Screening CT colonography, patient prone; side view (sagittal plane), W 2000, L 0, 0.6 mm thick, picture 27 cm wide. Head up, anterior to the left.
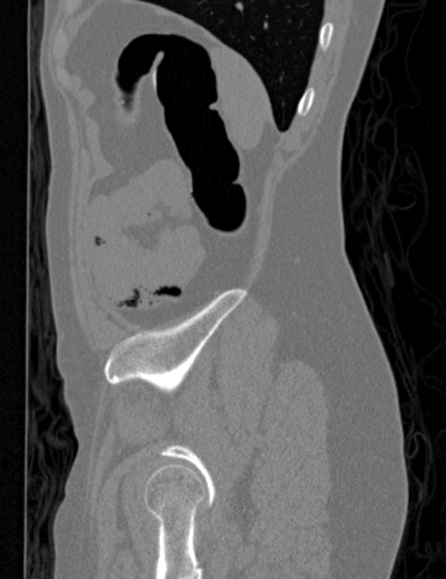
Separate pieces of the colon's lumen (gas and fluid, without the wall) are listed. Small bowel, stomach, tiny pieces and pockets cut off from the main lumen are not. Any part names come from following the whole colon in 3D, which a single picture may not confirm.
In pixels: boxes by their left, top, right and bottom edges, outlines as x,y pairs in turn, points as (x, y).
The plane lies 10 cm left of the midline. The open lumen of the colon shows in one place.
| Part | Place | Width | Content |
| --- | --- | --- | --- |
| descending colon running into the splenic flexure | outline (146,34,177,35,206,51,216,93,216,99,207,107,216,110,235,151,238,170,231,183,239,185,244,196,244,214,234,229,212,226,192,193,191,169,166,124,165,108,157,90,157,72,164,51,157,51,130,92,118,82,120,56,130,42) | 3.5 cm | gas, with bright residue at its wall |